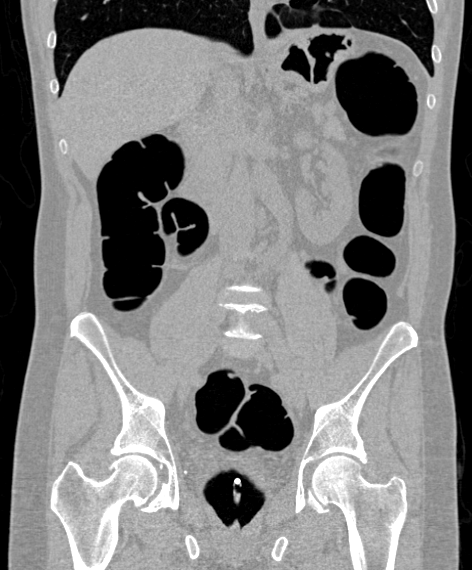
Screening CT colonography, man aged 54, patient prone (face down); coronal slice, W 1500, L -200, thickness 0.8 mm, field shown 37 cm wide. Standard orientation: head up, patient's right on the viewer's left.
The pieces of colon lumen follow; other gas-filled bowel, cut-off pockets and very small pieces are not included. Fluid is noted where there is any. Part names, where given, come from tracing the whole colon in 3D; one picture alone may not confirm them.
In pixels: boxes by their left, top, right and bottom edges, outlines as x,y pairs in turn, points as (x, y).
8 separate pieces of colon lumen.
Colon, on the patient's right, at outline (155,134,180,149,182,174,173,188,166,180,163,182,166,194,158,201,152,202,141,190,136,192,146,203,140,207,155,211,158,226,152,233,162,240,164,258,161,264,150,265,161,269,156,287,136,307,119,309,114,302,140,297,112,298,104,288,108,268,103,259,103,240,110,236,102,234,97,182,115,151,131,141,145,148,142,139): 3.9 cm wide. Colon, near the midline, at (l=196, t=370, r=244, b=433): 3.0 cm wide. Rectum, near the midline, at outline (230,471,246,479,254,490,261,493,263,498,260,508,242,526,237,518,226,525,204,492,209,481,219,474,230,473): 3.4 cm wide, gas-filled; some tagged residue lies along the wall. Colon, near the midline, at outline (251,385,260,385,273,391,286,412,283,418,288,418,291,423,291,439,280,449,267,449,251,444,236,450,225,447,220,442,220,437,231,428,245,437,236,422,243,405,257,391,251,390): 3.4 cm wide. Colon, on the patient's left, at (l=336, t=53, r=416, b=135): 5.3 cm wide. Colon, on the patient's left, at (l=343, t=278, r=385, b=329): 3.0 cm wide. Colon, on the patient's left, at (l=344, t=236, r=394, b=276): 2.8 cm wide. Colon, on the patient's left, at (l=359, t=165, r=404, b=235): 3.5 cm wide.